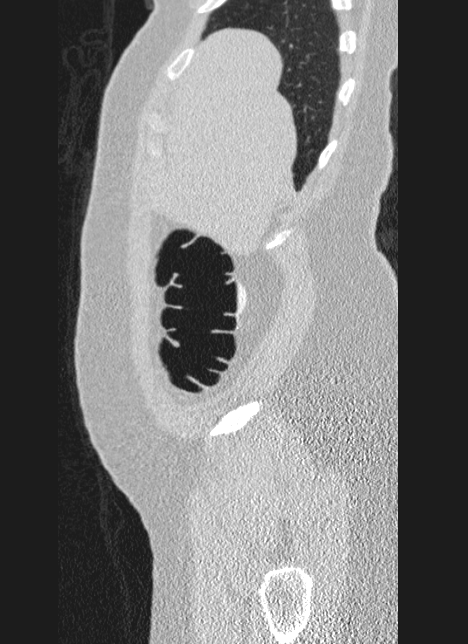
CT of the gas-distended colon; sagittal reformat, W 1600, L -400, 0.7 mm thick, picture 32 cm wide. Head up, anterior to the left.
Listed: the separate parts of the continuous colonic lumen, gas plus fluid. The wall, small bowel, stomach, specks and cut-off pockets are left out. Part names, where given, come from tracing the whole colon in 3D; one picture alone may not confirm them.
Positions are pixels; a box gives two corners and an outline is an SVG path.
The fluid lies against the back wall of the bowel, so the patient is supine (lying on the back).
The plane lies 13 cm right of the midline. Colon lumen: one piece.
| Part | Place | Width | Content |
| --- | --- | --- | --- |
| colonic loop | x1=156 y1=231 x2=246 y2=391 | 3.2 cm | under 5% fluid, contrast-tagged, about 290 HU, up to 8 mm deep, fluid at x1=235 y1=283 x2=246 y2=312 and x1=235 y1=317 x2=240 y2=328 |